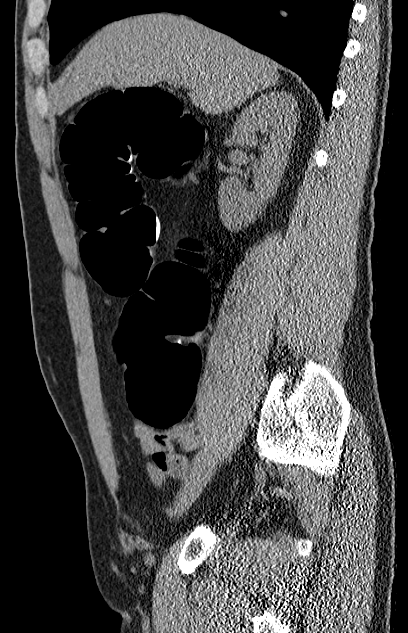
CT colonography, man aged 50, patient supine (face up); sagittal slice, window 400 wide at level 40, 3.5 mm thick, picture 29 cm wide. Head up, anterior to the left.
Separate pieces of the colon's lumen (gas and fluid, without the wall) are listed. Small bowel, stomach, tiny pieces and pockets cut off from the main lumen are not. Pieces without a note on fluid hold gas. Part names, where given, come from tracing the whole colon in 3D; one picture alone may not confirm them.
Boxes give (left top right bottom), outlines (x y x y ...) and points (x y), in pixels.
The plane lies 5 cm right of the midline. 3 separate pieces of colon lumen.
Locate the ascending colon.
(181 252 198 263), 0.6 cm wide.
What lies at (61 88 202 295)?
Transverse colon running into the hepatic flexure, 4.2 cm wide, gas-filled; some tagged residue lies along the wall.
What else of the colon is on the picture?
Cecum near the ascending colon, (117 263 208 426), 4.8 cm wide.